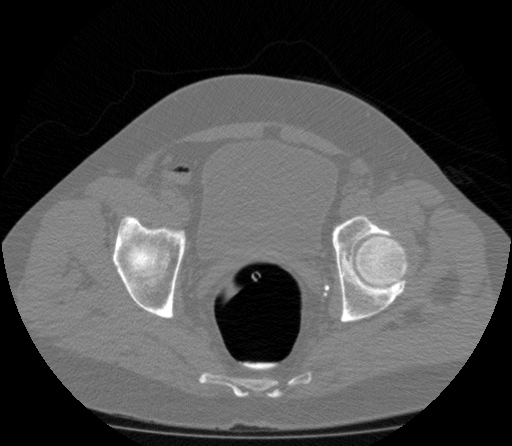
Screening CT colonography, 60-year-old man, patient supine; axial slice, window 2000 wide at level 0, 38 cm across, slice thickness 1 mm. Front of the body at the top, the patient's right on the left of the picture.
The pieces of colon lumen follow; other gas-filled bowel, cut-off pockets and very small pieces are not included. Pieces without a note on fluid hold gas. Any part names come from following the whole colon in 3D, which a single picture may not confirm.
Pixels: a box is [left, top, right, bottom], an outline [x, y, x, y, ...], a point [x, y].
Height: about 13 cm below the top of the iliac crests. The open lumen of the colon shows in one place.
Rectum, near the midline, at [215, 264, 299, 360]: 5.6 cm wide, gas-filled; some tagged residue lies along the wall.